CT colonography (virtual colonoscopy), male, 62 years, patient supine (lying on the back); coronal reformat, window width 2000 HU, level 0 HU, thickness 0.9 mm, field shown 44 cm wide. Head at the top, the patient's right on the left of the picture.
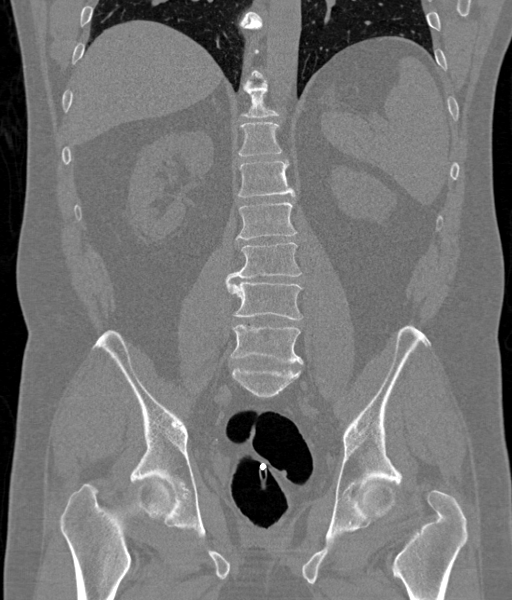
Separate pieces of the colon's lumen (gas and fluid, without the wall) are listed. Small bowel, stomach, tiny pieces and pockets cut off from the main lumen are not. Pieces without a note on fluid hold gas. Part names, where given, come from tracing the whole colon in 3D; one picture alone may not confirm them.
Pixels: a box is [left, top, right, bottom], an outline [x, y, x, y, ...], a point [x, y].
The open lumen of the colon shows in 2 places.
Sigmoid colon near the rectum, near the midline, at outline [246, 412, 255, 413, 257, 418, 270, 412, 293, 423, 311, 457, 312, 468, 303, 482, 293, 482, 287, 477, 286, 469, 276, 468, 257, 452, 253, 445, 255, 421, 250, 426, 248, 437, 242, 442, 231, 440, 227, 433, 230, 419]: 3.8 cm wide. Rectum, near the midline, at outline [245, 459, 259, 463, 260, 490, 265, 490, 268, 485, 267, 469, 285, 498, 285, 510, 266, 527, 254, 523, 243, 513, 233, 496, 234, 474]: 3.0 cm wide.